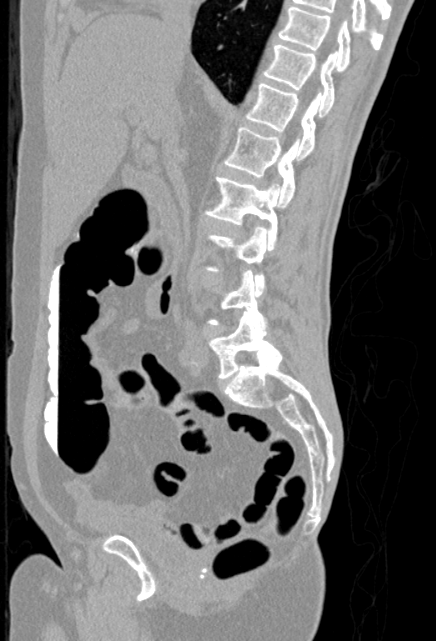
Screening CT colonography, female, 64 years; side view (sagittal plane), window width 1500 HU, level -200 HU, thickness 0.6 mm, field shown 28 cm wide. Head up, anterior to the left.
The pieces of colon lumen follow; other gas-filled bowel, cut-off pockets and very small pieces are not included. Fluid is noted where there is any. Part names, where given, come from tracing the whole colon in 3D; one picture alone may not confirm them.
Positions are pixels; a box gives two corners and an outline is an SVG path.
Position: prone, as the fluid layers on the anterior side.
The plane lies 2 cm right of the midline. 5 separate pieces of colon lumen.
Transverse colon running into the hepatic flexure at outline M119 190H132L141 196L147 229L123 251L133 262L130 283L119 285L109 278L97 293L90 288L85 291L97 302L98 313L79 336L90 355L88 364L100 377L102 395L83 403L104 405L108 429L105 448L91 468L80 473L55 453L45 435V410L54 396L48 360L50 287L54 270L65 264L68 247L81 239L83 222L94 214L105 196Z: 3.8 cm wide, fluid fills about 15%, contrast-tagged, about 1120 HU, up to 12 mm deep, fluid at x1=45 y1=265 x2=62 y2=454. Cecum at x1=120 y1=371 x2=143 y2=391: 1.2 cm wide. Hepatic flexure at x1=138 y1=247 x2=161 y2=274: 1.4 cm wide. Rectum at outline M246 540L256 541L264 546L268 552L266 560L255 568L241 571L226 578H220L213 568L216 557L221 551Z: 1.8 cm wide. Rectosigmoid region at outline M294 477H300L304 484L301 496L302 508L294 523L286 531L281 533L279 529L280 520L277 506L278 502L283 497L288 496L285 486L287 482Z: 1.5 cm wide.